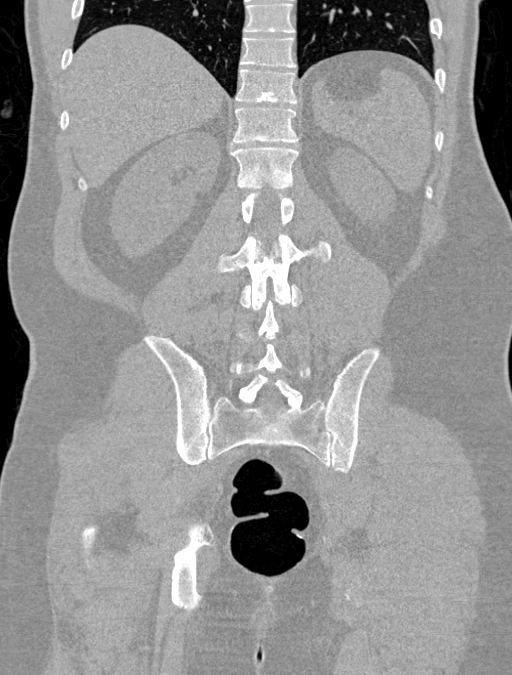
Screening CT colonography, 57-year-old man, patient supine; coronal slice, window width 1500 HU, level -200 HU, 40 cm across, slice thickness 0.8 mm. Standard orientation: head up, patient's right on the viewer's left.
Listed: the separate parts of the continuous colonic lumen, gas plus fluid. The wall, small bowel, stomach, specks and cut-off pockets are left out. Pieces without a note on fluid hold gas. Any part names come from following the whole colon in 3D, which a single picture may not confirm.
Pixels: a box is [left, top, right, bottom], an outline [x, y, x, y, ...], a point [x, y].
One piece of colon lumen.
1. Loop of colon, near the midline: [231, 460, 308, 575]; 4.4 cm wide.